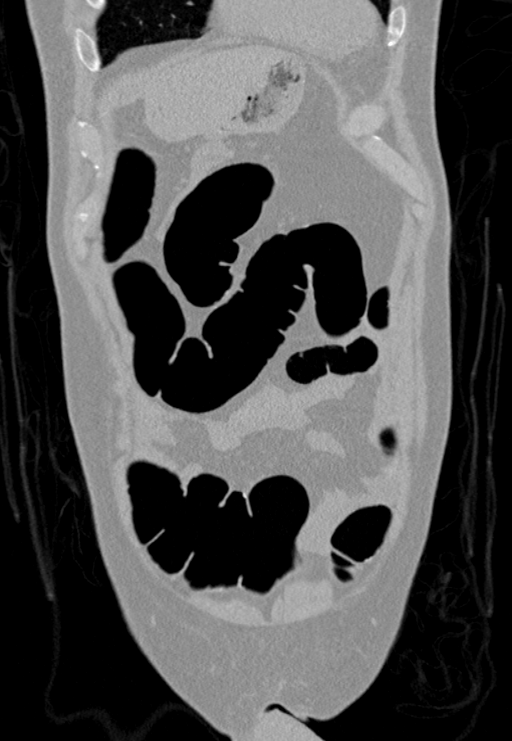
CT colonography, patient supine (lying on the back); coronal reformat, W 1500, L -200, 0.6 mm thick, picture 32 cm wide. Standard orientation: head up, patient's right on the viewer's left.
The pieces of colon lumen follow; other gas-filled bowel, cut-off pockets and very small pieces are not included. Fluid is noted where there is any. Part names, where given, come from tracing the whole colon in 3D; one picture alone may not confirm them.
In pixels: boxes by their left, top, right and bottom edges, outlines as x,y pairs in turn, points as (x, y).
6 separate pieces of colon lumen.
1. Colon, on the patient's right: (l=103, t=149, r=154, b=261); 2.6 cm wide.
2. Colon, across the midline: outline (319,223,342,227,359,250,365,305,356,325,340,334,323,328,315,268,304,262,306,287,291,285,304,294,296,311,287,309,294,320,277,329,282,341,247,386,205,411,168,404,160,388,152,396,145,391,134,366,136,336,114,283,119,268,132,262,153,268,178,304,184,328,167,364,189,338,199,340,211,360,203,326,215,309,244,292,247,267,261,245); 4.3 cm wide.
3. Colon, near the midline: (l=128, t=462, r=308, b=591); 4.2 cm wide.
4. Colon, near the midline: outline (245,163,256,164,270,173,269,194,262,200,253,224,231,239,238,247,234,260,217,263,228,266,229,287,210,305,194,305,167,269,167,232,179,205,203,180,222,168); 4.0 cm wide.
5. Colon, on the patient's left: (l=331, t=506, r=390, b=560); 2.6 cm wide.
6. Colon, on the patient's left: (l=381, t=432, r=393, b=446); 0.7 cm wide.